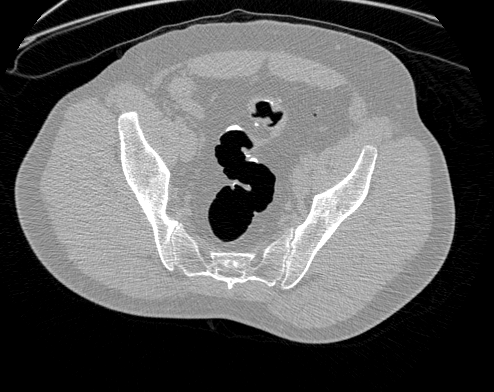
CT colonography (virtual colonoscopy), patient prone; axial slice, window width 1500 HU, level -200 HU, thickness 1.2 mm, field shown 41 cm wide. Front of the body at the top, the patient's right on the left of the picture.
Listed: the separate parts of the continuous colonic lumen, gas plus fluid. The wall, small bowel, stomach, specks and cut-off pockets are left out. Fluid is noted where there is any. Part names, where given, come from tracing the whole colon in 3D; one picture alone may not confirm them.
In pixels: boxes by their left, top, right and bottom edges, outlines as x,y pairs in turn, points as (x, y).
Level: about 10 cm below the iliac crests. 2 separate pieces of colon lumen.
Rectum near the sigmoid colon, near the midline, at outline (232,125,241,127,251,142,249,148,243,145,239,149,244,160,265,166,274,181,271,200,266,206,260,211,252,211,243,232,232,240,224,240,214,233,209,220,213,201,226,186,232,191,235,185,247,192,252,189,249,183,229,178,215,154,215,147,221,144,220,138): 3.5 cm wide, under 5% fluid, tagged (1040 HU), up to 7 mm deep, fluid at (l=226, t=125, r=242, b=132). Sigmoid colon, near the midline, at outline (261,99,268,100,268,105,273,114,278,112,281,113,279,119,272,125,270,125,274,121,268,115,253,115,255,115,258,111,256,104,260,102): 1.1 cm wide.